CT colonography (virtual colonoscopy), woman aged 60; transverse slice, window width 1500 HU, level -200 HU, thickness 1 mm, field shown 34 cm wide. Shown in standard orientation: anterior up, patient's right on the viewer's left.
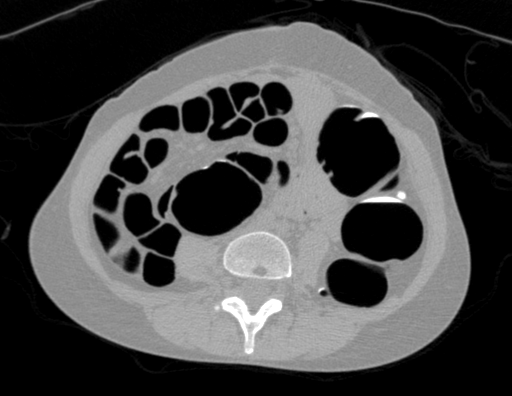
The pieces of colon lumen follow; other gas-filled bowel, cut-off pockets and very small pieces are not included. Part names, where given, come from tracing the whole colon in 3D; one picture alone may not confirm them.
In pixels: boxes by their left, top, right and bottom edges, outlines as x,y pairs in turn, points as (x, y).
Position: prone, as the fluid layers on the front side.
Height: about 2 cm above the top of the iliac crests. Colon lumen: 4 pieces.
| Part | Side | Place | Width | Content |
| --- | --- | --- | --- | --- |
| loop of colon | on the patient's right | (l=172, t=163, r=260, b=234) | 4.3 cm | gas-filled, no fluid |
| loop of colon | on the patient's left | (l=318, t=105, r=398, b=195) | 4.2 cm | gas-filled; some tagged residue lies along the wall |
| loop of colon | on the patient's left | (l=328, t=259, r=386, b=306) | 2.8 cm | gas only |
| loop of colon | on the patient's left | (l=342, t=192, r=421, b=260) | 4.2 cm | fluid fills about 5%, contrast-tagged, about 660 HU, up to 9 mm deep, fluid at (l=362, t=192, r=403, b=204) |